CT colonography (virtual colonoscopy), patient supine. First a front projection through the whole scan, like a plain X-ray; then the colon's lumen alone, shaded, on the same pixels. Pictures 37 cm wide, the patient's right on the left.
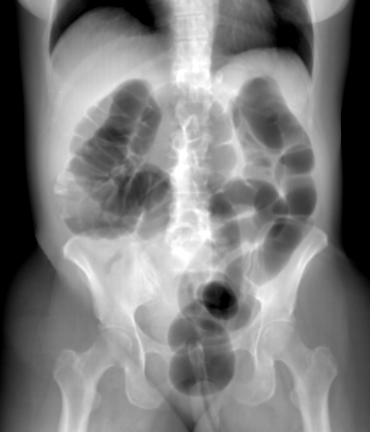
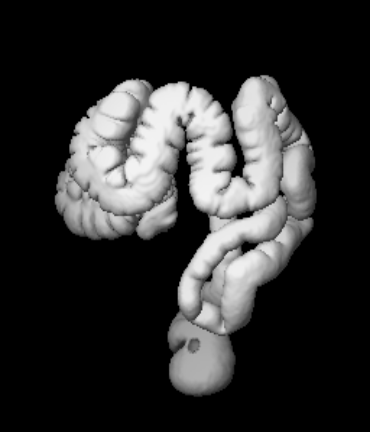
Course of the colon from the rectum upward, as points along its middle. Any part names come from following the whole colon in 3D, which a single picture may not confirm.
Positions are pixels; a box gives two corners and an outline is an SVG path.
Rectum: (x=200, y=386) to (x=218, y=356) to (x=196, y=332) to (x=183, y=333).
Rectosigmoid region: (x=183, y=333) to (x=203, y=316) to (x=214, y=296).
Sigmoid colon: (x=214, y=296) to (x=223, y=304) to (x=226, y=290) to (x=227, y=254) to (x=223, y=216) to (x=238, y=193) to (x=268, y=201) to (x=270, y=220) to (x=239, y=232) to (x=210, y=256) to (x=190, y=289) to (x=202, y=313) to (x=236, y=319) to (x=238, y=294) to (x=256, y=267) to (x=262, y=266).
Sigmoid-descending junction: (x=262, y=266) to (x=279, y=247) to (x=288, y=231) to (x=293, y=220).
Descending colon: (x=293, y=220) to (x=301, y=202) to (x=294, y=177) to (x=303, y=162) to (x=288, y=139) to (x=268, y=121) to (x=264, y=113).
Left colic (splenic) flexure: (x=264, y=113) to (x=252, y=96) to (x=255, y=132).
Transverse colon: (x=255, y=132) to (x=266, y=169) to (x=251, y=199) to (x=213, y=202) to (x=209, y=169) to (x=210, y=130) to (x=184, y=105) to (x=162, y=132) to (x=150, y=169) to (x=132, y=197) to (x=102, y=174) to (x=101, y=143) to (x=108, y=127).
Right colic (hepatic) flexure: (x=108, y=127) to (x=133, y=101) to (x=138, y=121).
Ascending colon: (x=138, y=121) to (x=118, y=150) to (x=93, y=167) to (x=90, y=202) to (x=97, y=210).
Upper cecum or lowest ascending colon: (x=97, y=210) to (x=129, y=198).
Cecum: (x=129, y=198) to (x=156, y=206).
Length along the centre, lowest rectum to cecum: 192 cm. It holds 2,040 mL of gas and 120 mL of fluid. The largest share of the fluid, 80 mL, is in the ascending colon. Widest in the transverse colon, 3.8 cm. The splenic flexure is 13 cm and the hepatic flexure 12 cm above the iliac crests. A sigmoid loop reaches 3 cm above the iliac crests.